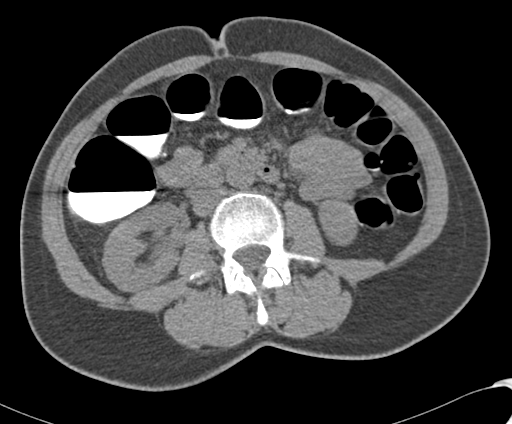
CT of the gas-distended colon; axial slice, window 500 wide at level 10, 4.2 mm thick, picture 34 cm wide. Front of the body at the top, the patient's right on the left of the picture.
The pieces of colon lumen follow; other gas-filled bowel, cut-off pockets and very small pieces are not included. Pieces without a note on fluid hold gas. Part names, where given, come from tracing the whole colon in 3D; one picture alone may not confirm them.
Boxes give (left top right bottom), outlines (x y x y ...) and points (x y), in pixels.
Patient supine (face up): fluid settles along the posterior wall.
Height: about 3 cm above the iliac crests. 11 separate pieces of colon lumen.
1. Ascending colon, on the patient's right: (70 137 154 222); 4.8 cm wide; about 40% fluid, contrast-tagged, about 740 HU, up to 23 mm deep, fluid at (70 188 153 222).
2. Transverse colon near the right colic (hepatic) flexure, on the patient's right: (108 97 168 146); 3.1 cm wide; 20% of it is fluid, tagged bright, near 950 HU, up to 11 mm deep, fluid at (119 131 164 146).
3. Transverse colon, on the patient's right: (168 75 208 112); 2.3 cm wide.
4. Transverse colon, near the midline: (223 78 260 118); 2.3 cm wide.
5. Transverse colon, near the midline: (228 118 259 127); 0.5 cm wide; filled with fluid, tagged bright, near 1080 HU.
6. Transverse colon, on the patient's left: (274 69 318 103); 2.1 cm wide.
7. Transverse colon, on the patient's left: (325 83 372 124); 2.0 cm wide.
8. Sigmoid colon near the descending colon, on the patient's left: (358 199 387 224); 1.5 cm wide.
9. Transverse colon, on the patient's left: (359 121 389 142); 1.3 cm wide.
10. Descending colon, on the patient's left: (382 137 414 171); 1.6 cm wide.
11. Junction of the sigmoid and descending colon, on the patient's left: (388 176 420 210); 1.8 cm wide.